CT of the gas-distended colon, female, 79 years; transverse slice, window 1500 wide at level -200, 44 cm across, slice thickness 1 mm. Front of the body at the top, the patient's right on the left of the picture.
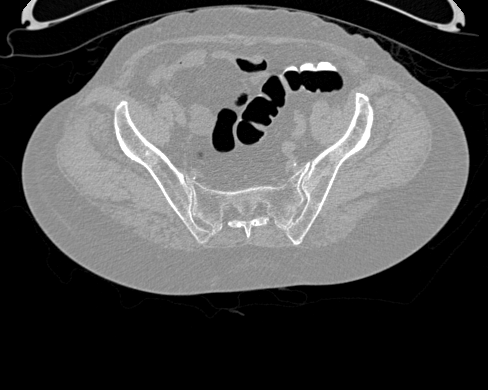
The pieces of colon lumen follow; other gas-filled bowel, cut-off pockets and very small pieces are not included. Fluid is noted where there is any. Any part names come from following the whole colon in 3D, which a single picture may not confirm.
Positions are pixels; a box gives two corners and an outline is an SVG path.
Patient prone (face down): fluid settles along the front wall.
Height: about 7 cm below the iliac crests. The open lumen of the colon shows in 2 places.
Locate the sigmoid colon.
Near the midline, outline M272 76H276L282 86L284 92L283 104L275 107L277 111L275 115L270 113L268 115L270 119L268 124L248 120L247 122L262 132V135L254 142H242L237 135V127L244 119L242 114L256 97H261L268 101L272 100L262 90L264 84Z, 2.0 cm wide; on the patient's left, x1=285 y1=62 x2=341 y2=91, 2.3 cm wide, about 25% fluid, tagged (1020 HU), up to 11 mm deep, fluid at x1=289 y1=62 x2=335 y2=73.